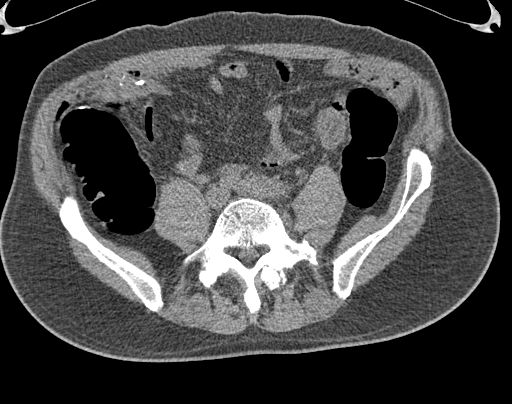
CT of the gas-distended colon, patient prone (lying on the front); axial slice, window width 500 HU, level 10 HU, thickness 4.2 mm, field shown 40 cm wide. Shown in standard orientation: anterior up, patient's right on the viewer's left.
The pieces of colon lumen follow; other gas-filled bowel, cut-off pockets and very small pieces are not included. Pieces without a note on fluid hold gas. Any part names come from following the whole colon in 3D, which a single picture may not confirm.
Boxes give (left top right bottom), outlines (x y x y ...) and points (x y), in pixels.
Height: about 3 cm below the top of the iliac crests. Colon lumen: 2 pieces.
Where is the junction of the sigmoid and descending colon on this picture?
On the patient's left, (342 90 396 205), 3.5 cm wide.
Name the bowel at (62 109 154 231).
Cecum-ascending junction, 4.5 cm wide.